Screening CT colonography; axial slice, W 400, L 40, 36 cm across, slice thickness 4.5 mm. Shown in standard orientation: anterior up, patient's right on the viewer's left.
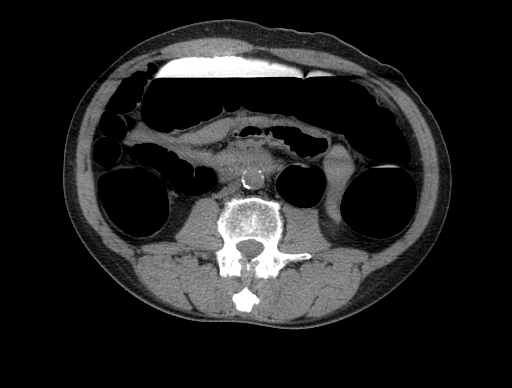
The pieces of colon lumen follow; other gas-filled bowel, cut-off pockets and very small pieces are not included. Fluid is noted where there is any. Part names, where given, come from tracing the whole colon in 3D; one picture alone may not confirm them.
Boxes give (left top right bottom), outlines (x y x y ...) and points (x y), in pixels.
Patient prone (lying on the front): fluid settles along the front wall.
The slice lies about 6 cm above the top of the iliac crests. 4 separate pieces of colon lumen.
Colon, on the patient's right, at (105 171 165 235): 4.0 cm wide. Colon, across the midline, at outline (188 55 264 60 305 74 329 73 335 79 358 86 372 99 375 110 391 117 393 130 401 141 401 153 394 158 372 155 343 131 305 119 293 110 253 108 243 98 237 107 228 109 222 93 218 113 185 127 157 127 147 118 146 95 167 62): 4.6 cm wide, about 25% fluid, contrast-tagged, about 270 HU, up to 19 mm deep, fluid at (156 55 332 81). Colon, on the patient's left, at (278 166 322 206): 2.5 cm wide. Colon, on the patient's left, at (344 169 414 236): 4.6 cm wide.